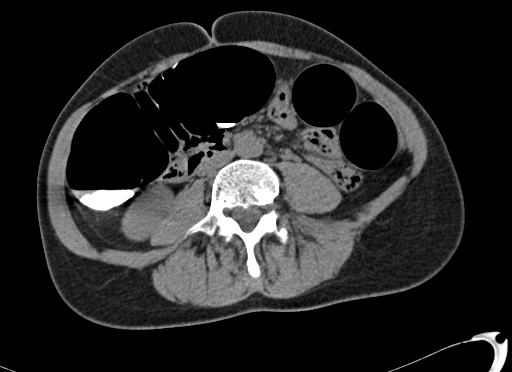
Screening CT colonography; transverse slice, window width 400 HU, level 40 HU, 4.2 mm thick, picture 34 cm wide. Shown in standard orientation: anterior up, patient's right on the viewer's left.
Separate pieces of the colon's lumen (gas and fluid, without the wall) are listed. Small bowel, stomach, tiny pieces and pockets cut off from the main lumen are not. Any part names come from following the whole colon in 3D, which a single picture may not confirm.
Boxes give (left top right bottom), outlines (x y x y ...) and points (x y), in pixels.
Patient supine: fluid settles along the back wall.
Height: about 1 cm above the top of the iliac crests. Colon lumen: 5 pieces.
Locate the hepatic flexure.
Hepatic flexure running into the ascending colon, on the patient's right, outline (120 94 134 101 167 159 161 171 146 182 138 169 132 195 126 200 105 210 95 209 72 192 69 160 76 132 87 115 97 108 98 124 107 125 109 119 102 103), 4.4 cm wide, 15% of it is fluid, contrast-tagged, about 1110 HU, up to 16 mm deep, fluid at (72 187 133 210); on the patient's right, outline (139 96 147 97 160 115 165 127 175 141 175 144 172 147 166 143 147 117 139 102), 0.8 cm wide, filled with gas; transverse colon running into the hepatic flexure, near the midline, (150 47 273 135), 4.7 cm wide, gas-filled; some tagged residue lies along the wall.
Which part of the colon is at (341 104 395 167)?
Descending colon, 3.5 cm wide, no fluid.
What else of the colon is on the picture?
Transverse colon, on the patient's left, (293 66 354 125), 3.8 cm wide, gas only.
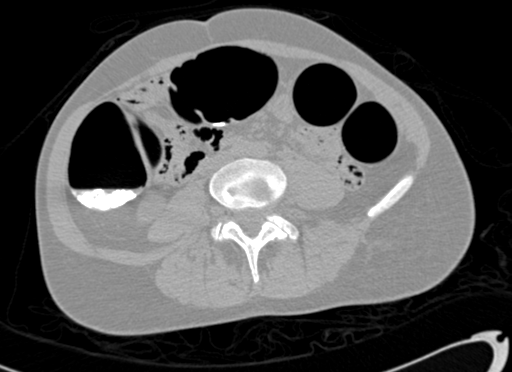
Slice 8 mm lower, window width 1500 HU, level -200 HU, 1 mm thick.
Colon lumen: 5 pieces.
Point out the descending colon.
On the patient's left, (342 102 396 162), 3.5 cm wide, filled with gas.
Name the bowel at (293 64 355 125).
Transverse colon, 3.9 cm wide, filled with gas.
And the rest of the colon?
Hepatic flexure running into the ascending colon, on the patient's right, (69 102 145 210), 4.8 cm wide, fluid fills about 20%, contrast-tagged, about 1060 HU, up to 16 mm deep, fluid at (72 186 140 210).
Hepatic flexure running into the ascending colon, on the patient's right, outline (140 123 149 129 157 139 159 145 159 155 154 164 151 162 144 146 139 128), 1.0 cm wide, filled with gas.
Transverse colon near the hepatic flexure, near the midline, (170 47 277 122), 4.6 cm wide, gas-filled; some tagged residue lies along the wall.
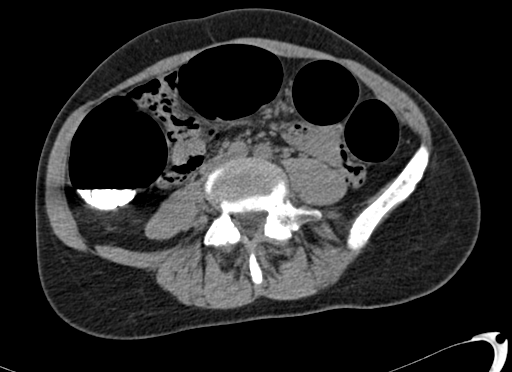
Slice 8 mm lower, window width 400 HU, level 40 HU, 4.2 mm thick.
Colon lumen: 5 pieces.
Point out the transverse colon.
Near the midline, (180 46 281 118), 4.7 cm wide, gas only; on the patient's left, (294 62 357 123), 4.0 cm wide, filled with gas.
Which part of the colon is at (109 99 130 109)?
Cecum-ascending junction, 0.5 cm wide, no fluid.
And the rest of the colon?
Stretch from the hepatic flexure to the cecum-ascending junction, on the patient's right, (70 108 165 208), 4.8 cm wide, about 15% fluid, tagged bright, near 1240 HU, up to 14 mm deep, fluid at (77 187 133 208).
Sigmoid-descending junction, on the patient's left, (346 101 396 160), 3.3 cm wide, no fluid.